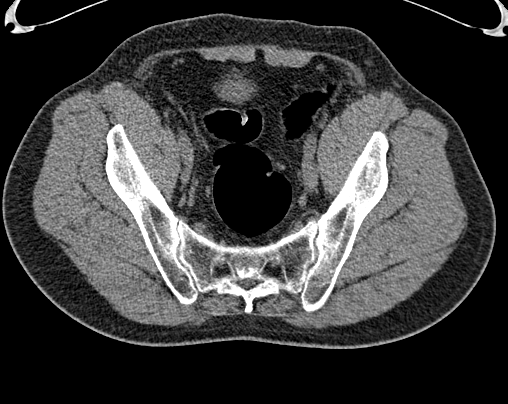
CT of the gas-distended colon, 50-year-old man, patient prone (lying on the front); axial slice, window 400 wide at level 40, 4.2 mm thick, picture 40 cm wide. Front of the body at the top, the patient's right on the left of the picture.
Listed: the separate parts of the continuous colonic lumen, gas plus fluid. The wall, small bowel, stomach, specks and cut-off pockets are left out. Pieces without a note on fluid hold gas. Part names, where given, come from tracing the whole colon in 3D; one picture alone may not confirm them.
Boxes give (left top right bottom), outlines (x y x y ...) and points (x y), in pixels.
Level: about 8 cm below the iliac crests. Colon lumen: 2 pieces.
1. Rectum near the sigmoid colon, near the midline: (214 147 289 232); 4.6 cm wide.
2. Sigmoid colon, on the patient's left: outline (314 98 318 98 315 101 316 104 314 108 307 113 307 116 304 119 304 123 301 129 295 134 292 131 292 126 295 125 295 122 290 117 293 106 295 104 302 102 302 100 314 102); 1.2 cm wide.